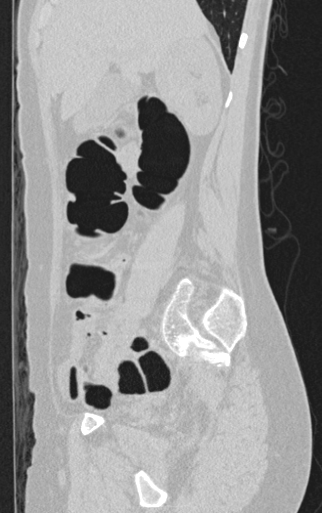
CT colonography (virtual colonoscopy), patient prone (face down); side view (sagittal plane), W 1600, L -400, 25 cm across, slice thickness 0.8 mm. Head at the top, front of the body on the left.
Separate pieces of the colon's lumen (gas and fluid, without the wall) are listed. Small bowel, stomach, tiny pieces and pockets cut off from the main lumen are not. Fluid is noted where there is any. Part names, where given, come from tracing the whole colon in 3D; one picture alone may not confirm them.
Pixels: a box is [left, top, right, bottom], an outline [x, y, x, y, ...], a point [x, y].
The plane lies 5 cm right of the midline. 4 separate pieces of colon lumen.
1. Transverse colon near the hepatic flexure: [66, 140, 127, 236]; 3.7 cm wide.
2. Cecum: [66, 265, 113, 298]; 2.4 cm wide.
3. Transverse colon near the hepatic flexure: [99, 137, 114, 148]; 0.5 cm wide.
4. Hepatic flexure running into the ascending colon: [133, 97, 189, 208]; 3.7 cm wide.